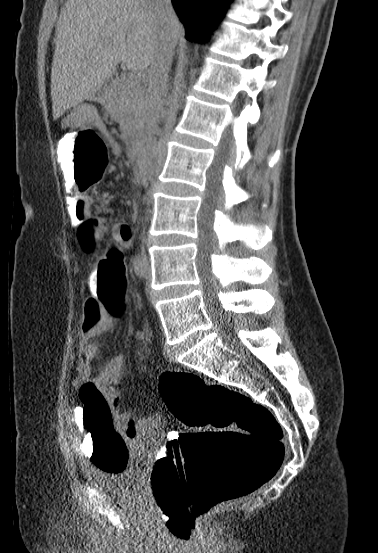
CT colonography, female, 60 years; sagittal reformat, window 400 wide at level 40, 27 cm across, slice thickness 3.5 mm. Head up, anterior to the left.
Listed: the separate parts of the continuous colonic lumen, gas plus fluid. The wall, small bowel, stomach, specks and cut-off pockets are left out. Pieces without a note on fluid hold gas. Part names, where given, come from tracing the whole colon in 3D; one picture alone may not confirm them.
Pixels: a box is [left, top, right, bottom], an outline [x, y, x, y, ...], a point [x, y].
Position: prone, as the fluid layers on the anterior side.
The plane lies 1 cm right of the midline. Colon lumen: 9 pieces.
Transverse colon at [58, 131, 105, 188]: 3.2 cm wide, 35% of it is fluid, contrast-tagged, about 660 HU, up to 15 mm deep, fluid at [58, 132, 79, 184]. Transverse colon at [67, 199, 81, 223]: 0.8 cm wide, fluid fills about 80%, contrast-tagged, about 550 HU, up to 10 mm deep, fluid at [67, 199, 80, 223]. Sigmoid colon at outline [87, 385, 91, 385, 100, 394, 109, 413, 111, 427, 125, 448, 126, 461, 121, 470, 96, 468, 92, 457, 84, 451, 84, 439, 91, 433, 91, 429, 88, 422, 81, 427, 78, 426, 75, 410, 77, 407, 86, 406, 80, 391]: 2.5 cm wide, fluid fills about 15%, tagged (1890 HU), up to 8 mm deep, fluid at [75, 407, 85, 426] and [83, 434, 94, 456]. Transverse colon at [80, 231, 89, 247]: 0.6 cm wide. Sigmoid colon at [84, 299, 97, 329]: 0.8 cm wide. Sigmoid colon at outline [114, 253, 119, 254, 121, 257, 124, 279, 118, 311, 112, 311, 104, 303, 92, 289, 90, 280, 91, 273, 95, 269, 98, 269, 102, 262, 118, 260, 116, 257, 110, 256, 110, 254]: 2.4 cm wide, fluid fills about 10%, contrast-tagged, about 250 HU, up to 6 mm deep, fluid at [90, 269, 98, 293]. Rectum at outline [160, 454, 171, 454, 168, 455, 171, 456, 170, 460, 184, 498, 186, 511, 184, 516, 186, 519, 189, 514, 193, 523, 193, 526, 188, 527, 186, 537, 175, 534, 168, 526, 168, 522, 172, 518, 171, 515, 163, 509, 158, 495, 156, 495, 153, 474, 157, 463, 167, 458]: 1.7 cm wide, gas, with bright residue at its wall. Rectum near the sigmoid colon at outline [180, 373, 198, 378, 203, 388, 220, 387, 264, 408, 281, 434, 275, 439, 282, 446, 282, 458, 272, 476, 249, 492, 226, 497, 197, 514, 180, 435, 230, 432, 251, 437, 254, 431, 238, 425, 236, 418, 223, 426, 211, 421, 189, 425, 179, 418, 166, 402, 161, 383, 164, 375]: 4.5 cm wide. Colonic loop at [174, 439, 183, 481]: 0.2 cm wide, gas-filled; some tagged residue lies along the wall.